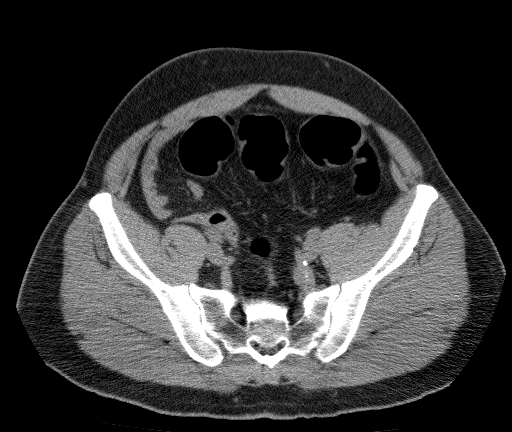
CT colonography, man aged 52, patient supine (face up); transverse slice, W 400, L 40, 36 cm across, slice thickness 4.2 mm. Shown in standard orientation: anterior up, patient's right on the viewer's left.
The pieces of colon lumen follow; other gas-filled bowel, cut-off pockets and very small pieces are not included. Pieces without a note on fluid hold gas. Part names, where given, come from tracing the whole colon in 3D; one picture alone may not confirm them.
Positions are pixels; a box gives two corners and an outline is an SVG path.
The slice lies about 7 cm below the iliac crests. Colon lumen: 4 pieces.
1. Sigmoid colon, on the patient's right: x1=181 y1=118 x2=232 y2=173; 2.7 cm wide.
2. Sigmoid colon, near the midline: x1=240 y1=117 x2=286 y2=177; 2.5 cm wide.
3. Sigmoid colon, on the patient's left: x1=301 y1=117 x2=358 y2=162; 2.7 cm wide.
4. Junction of the sigmoid and descending colon, on the patient's left: x1=359 y1=164 x2=375 y2=191; 1.0 cm wide.
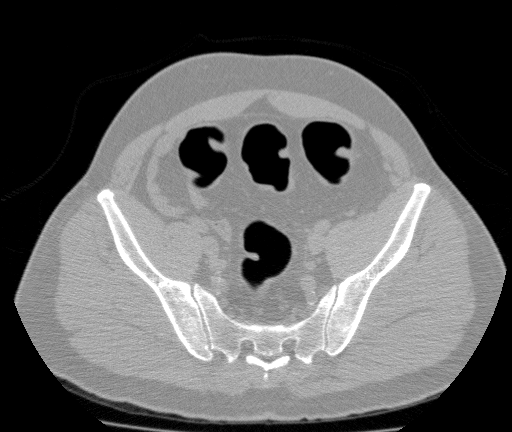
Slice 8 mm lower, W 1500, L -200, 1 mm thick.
Colon lumen: 4 pieces.
1. Sigmoid colon, on the patient's right: outline M205 127L214 128L222 135L221 140L208 136L207 143L214 152L222 153L226 162L222 171L211 182L201 186L196 183L201 174L184 165L179 148L190 130Z; 2.2 cm wide.
2. Sigmoid colon, near the midline: x1=242 y1=124 x2=288 y2=190; 2.5 cm wide.
3. Rectosigmoid region, near the midline: x1=243 y1=222 x2=290 y2=284; 2.2 cm wide.
4. Sigmoid colon, on the patient's left: x1=302 y1=122 x2=350 y2=182; 2.5 cm wide.
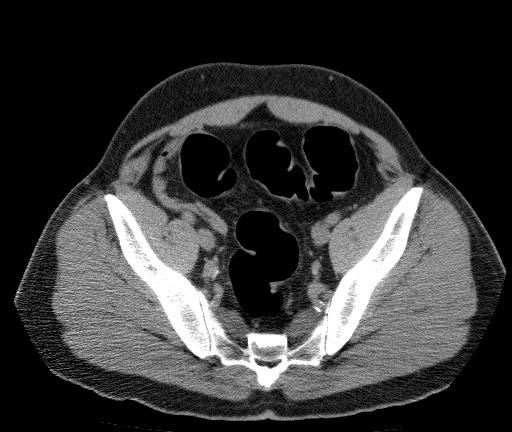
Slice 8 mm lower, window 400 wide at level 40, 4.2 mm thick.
Colon lumen: 4 pieces.
1. Sigmoid colon, on the patient's right: x1=182 y1=135 x2=229 y2=194; 2.9 cm wide.
2. Rectum near the sigmoid colon, near the midline: x1=231 y1=213 x2=297 y2=312; 2.8 cm wide.
3. Sigmoid colon, near the midline: outline M263 133H271L274 136L273 145L277 149L287 151L289 156L284 170L287 174L295 169L299 171L303 178L302 187L305 195L297 190L289 196L274 192L252 173L248 162V151L252 140Z; 2.4 cm wide.
4. Sigmoid colon, on the patient's left: x1=305 y1=128 x2=355 y2=197; 2.9 cm wide.